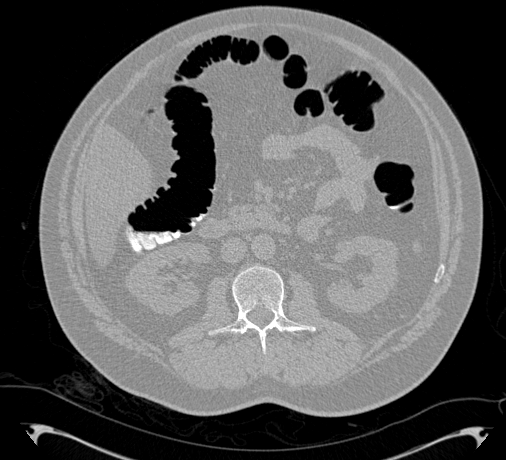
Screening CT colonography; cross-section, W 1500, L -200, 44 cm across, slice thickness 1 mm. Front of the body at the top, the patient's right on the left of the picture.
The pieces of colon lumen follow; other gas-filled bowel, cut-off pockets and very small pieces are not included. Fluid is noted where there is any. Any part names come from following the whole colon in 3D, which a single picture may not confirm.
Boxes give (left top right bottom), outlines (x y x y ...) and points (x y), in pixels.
The fluid lies against the posterior wall of the bowel, so the patient is supine (lying on the back).
Level: about 7 cm above the top of the iliac crests. The open lumen of the colon shows in 3 places.
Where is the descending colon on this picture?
On the patient's left, (374 162 412 204), 2.6 cm wide, gas-filled; some tagged residue lies along the wall.
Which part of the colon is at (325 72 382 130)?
Transverse colon, 2.9 cm wide.
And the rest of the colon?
Transverse colon running into the hepatic flexure, on the patient's right, outline (177 86 202 94 206 101 200 103 210 110 214 181 212 188 207 189 211 199 205 212 187 218 190 230 185 234 138 252 128 238 127 230 133 228 129 216 138 206 146 210 145 202 158 199 158 189 170 189 169 179 177 176 171 169 181 157 172 146 178 133 172 127 174 120 166 114 169 99 165 96), 3.6 cm wide, 10% of it is fluid, tagged bright, near 460 HU, up to 21 mm deep, fluid at (127 228 185 252).
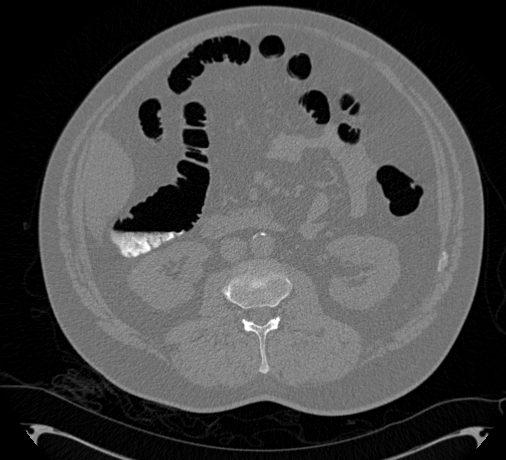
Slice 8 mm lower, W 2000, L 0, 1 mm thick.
Colon lumen: 6 pieces.
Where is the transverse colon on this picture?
Transverse colon running into the hepatic flexure, on the patient's right, outline (183 160 208 172 203 204 196 214 198 218 192 220 192 226 182 234 157 247 135 257 124 256 112 239 115 224 118 220 121 224 127 218 131 220 134 217 131 209 144 203 160 187 178 188 178 178 187 179 177 167), 4.0 cm wide, about 25% fluid, tagged (510 HU), up to 25 mm deep, fluid at (111 229 183 257); on the patient's right, (183 130 208 147), 1.4 cm wide; on the patient's right, (185 102 205 125), 1.5 cm wide; on the patient's right, (186 152 206 162), 0.6 cm wide; on the patient's left, (341 95 353 109), 0.7 cm wide.
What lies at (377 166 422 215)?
Descending colon, 2.3 cm wide.
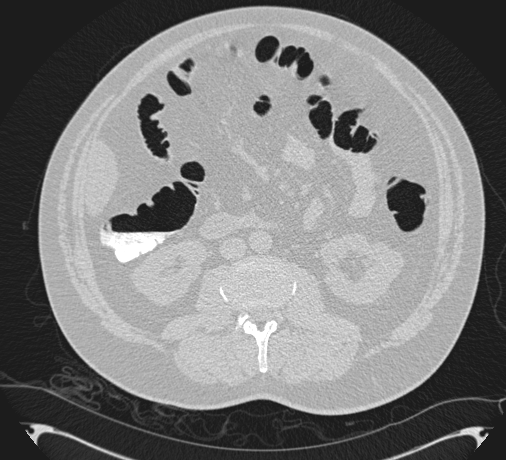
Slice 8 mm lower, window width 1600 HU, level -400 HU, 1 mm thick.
Colon lumen: 3 pieces.
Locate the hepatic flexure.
On the patient's right, outline (175 182 185 186 195 198 187 221 151 250 128 261 119 261 110 246 112 218 122 214 137 216 137 209 142 204 151 208 155 204 153 196 164 187 174 191), 3.5 cm wide, 35% of it is fluid, contrast-tagged, about 600 HU, up to 29 mm deep, fluid at (110 229 173 262).
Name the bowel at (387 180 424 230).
Descending colon, 2.5 cm wide.
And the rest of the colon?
Transverse colon near the hepatic flexure, on the patient's right, (181 162 203 180), 1.5 cm wide.